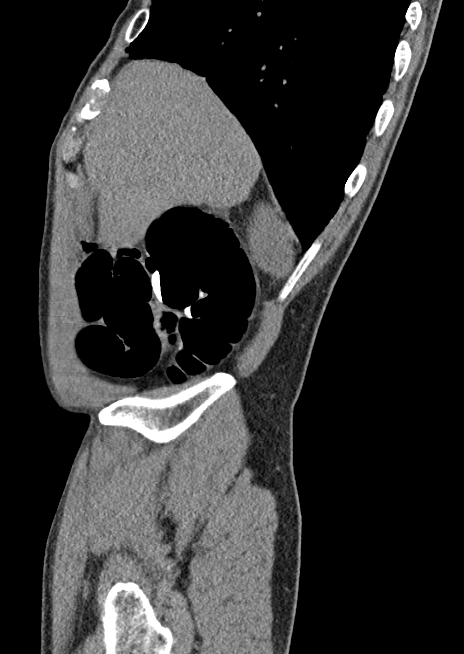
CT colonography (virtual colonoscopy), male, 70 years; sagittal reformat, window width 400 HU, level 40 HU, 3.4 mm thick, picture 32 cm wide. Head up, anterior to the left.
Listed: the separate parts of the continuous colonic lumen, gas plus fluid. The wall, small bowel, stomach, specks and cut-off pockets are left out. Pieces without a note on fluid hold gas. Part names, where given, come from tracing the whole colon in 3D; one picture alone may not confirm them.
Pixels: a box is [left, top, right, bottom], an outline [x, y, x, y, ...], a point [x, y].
The fluid lies against the front wall of the bowel, so the patient is prone (lying on the front).
The plane lies 10 cm right of the midline. 2 separate pieces of colon lumen.
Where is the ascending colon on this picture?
Right colic (hepatic) flexure running into the ascending colon, [147, 209, 253, 362], 5.1 cm wide, under 5% fluid, contrast-tagged, about 870 HU, up to 7 mm deep, fluid at [153, 271, 162, 299] and [185, 308, 192, 315]; [179, 353, 202, 372], 0.9 cm wide.